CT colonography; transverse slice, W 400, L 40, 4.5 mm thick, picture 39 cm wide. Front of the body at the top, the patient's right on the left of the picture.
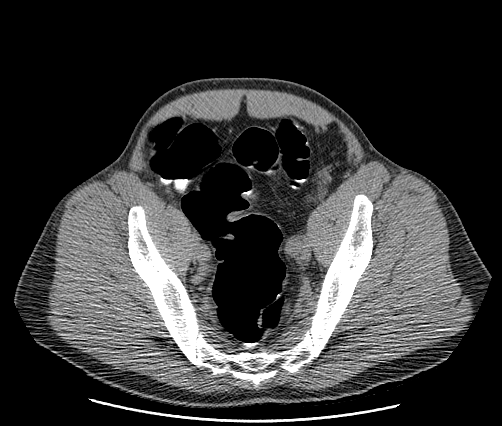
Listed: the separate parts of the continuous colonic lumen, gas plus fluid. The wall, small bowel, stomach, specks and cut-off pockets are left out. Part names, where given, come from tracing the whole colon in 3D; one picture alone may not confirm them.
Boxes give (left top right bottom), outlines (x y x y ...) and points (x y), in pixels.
Patient supine (lying on the back): fluid settles along the posterior wall.
Height: about 9 cm below the iliac crests. 6 separate pieces of colon lumen.
1. Cecum, on the patient's right: outline (194 125 205 128 215 138 215 148 218 150 216 157 190 174 182 185 162 181 161 171 154 166 154 161 172 148 186 128); 3.0 cm wide; fluid fills about 10%, tagged bright, near 430 HU, up to 8 mm deep, fluid at (161 176 188 185).
2. Upper cecum or lowest ascending colon, on the patient's right: outline (174 120 177 121 178 126 171 134 171 139 168 143 166 145 163 143 162 144 163 146 160 152 160 148 158 147 158 145 161 144 158 143 157 140 157 131 165 123); 1.2 cm wide; gas-filled, no fluid.
3. Sigmoid colon near the rectum, near the midline: outline (221 166 239 169 249 182 249 192 243 190 237 195 247 206 228 211 222 220 229 224 252 215 263 217 280 234 276 255 284 266 284 274 280 289 252 317 252 327 259 334 253 345 244 344 238 337 243 333 235 333 224 325 214 296 218 267 226 261 217 257 218 247 214 243 233 243 236 236 229 230 204 237 182 207 183 198 202 192 207 176); 4.7 cm wide; under 5% fluid, tagged bright, near 420 HU, up to 4 mm deep, fluid at (246 341 254 345).
4. Sigmoid colon, near the midline: (234 128 276 169); 2.1 cm wide; gas only.
5. Rectum, near the midline: (264 302 279 325); 1.0 cm wide; gas only.
6. Sigmoid colon, on the patient's left: outline (286 123 293 126 294 129 303 136 304 142 302 145 307 148 307 156 296 156 292 159 295 162 307 162 306 174 302 178 292 177 289 173 286 157 283 153 284 149 278 137 282 125); 1.7 cm wide; gas-filled; some tagged residue lies along the wall.